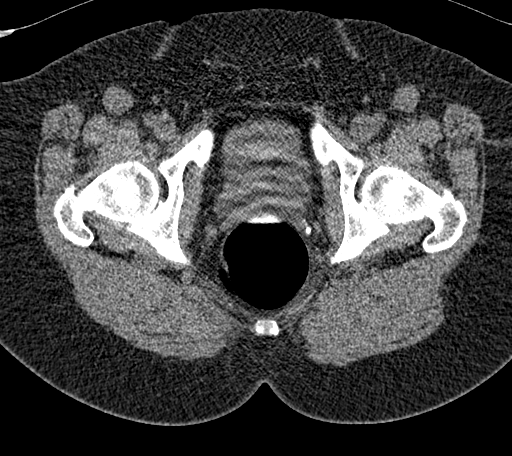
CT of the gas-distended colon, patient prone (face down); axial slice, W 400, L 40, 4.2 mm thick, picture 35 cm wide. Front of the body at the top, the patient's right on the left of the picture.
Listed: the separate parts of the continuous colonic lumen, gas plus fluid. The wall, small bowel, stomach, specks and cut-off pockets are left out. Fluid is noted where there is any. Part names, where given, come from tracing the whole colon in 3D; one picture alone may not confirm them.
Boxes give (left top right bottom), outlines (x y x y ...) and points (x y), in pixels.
Height: about 15 cm below the iliac crests. One piece of colon lumen.
1. Rectum, near the midline: (227 226 306 307); 5.1 cm wide.